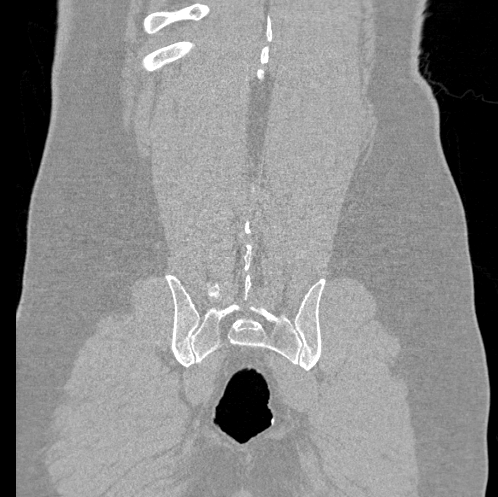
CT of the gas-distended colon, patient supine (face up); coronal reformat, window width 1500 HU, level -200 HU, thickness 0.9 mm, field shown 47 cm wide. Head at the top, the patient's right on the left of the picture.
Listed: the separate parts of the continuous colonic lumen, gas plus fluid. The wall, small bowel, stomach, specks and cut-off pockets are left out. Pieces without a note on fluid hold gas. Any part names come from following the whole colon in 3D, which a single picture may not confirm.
Pixels: a box is [left, top, right, bottom], an outline [x, y, x, y, ...], a point [x, y].
Colon lumen: one piece.
1. Loop of colon, near the midline: [214, 369, 271, 442]; 4.7 cm wide.